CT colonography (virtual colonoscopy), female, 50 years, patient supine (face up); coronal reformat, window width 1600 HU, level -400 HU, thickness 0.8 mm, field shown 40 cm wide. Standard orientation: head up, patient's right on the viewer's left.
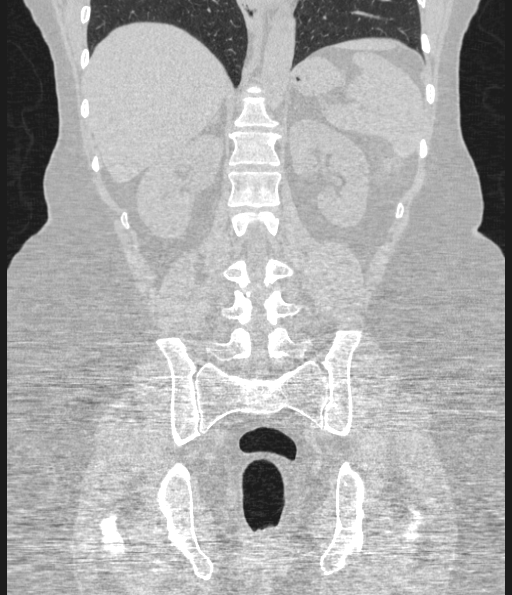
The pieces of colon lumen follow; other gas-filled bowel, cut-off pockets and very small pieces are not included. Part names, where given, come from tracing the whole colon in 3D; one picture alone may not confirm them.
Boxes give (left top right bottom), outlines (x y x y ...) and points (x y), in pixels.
The open lumen of the colon shows in 2 places.
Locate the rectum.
Rectum near the sigmoid colon, near the midline, (240 428 295 459), 1.8 cm wide, no fluid; near the midline, (243 460 283 529), 3.1 cm wide, filled with gas.